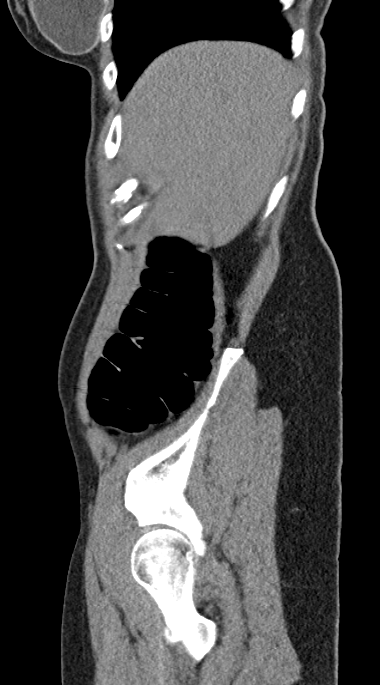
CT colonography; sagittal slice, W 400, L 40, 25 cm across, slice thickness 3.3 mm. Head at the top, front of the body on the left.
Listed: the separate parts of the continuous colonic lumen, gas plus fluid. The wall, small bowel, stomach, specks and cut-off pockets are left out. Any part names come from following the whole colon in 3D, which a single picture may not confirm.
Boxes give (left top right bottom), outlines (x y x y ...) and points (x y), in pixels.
The fluid lies against the back wall of the bowel, so the patient is supine (lying on the back).
The plane lies 10 cm right of the midline. One piece of colon lumen.
1. Ascending colon near the cecum: outline (161 241 185 245 210 267 215 262 208 276 223 286 224 326 205 331 223 336 218 347 208 347 202 377 180 371 191 387 181 409 172 410 157 394 166 413 153 422 121 404 145 424 123 429 94 415 90 396 114 401 91 392 91 378 102 359 123 373 105 355 115 335 145 350 139 343 145 335 121 326 128 308 151 314 132 303 138 291 172 295 143 283 148 269 178 272 150 265); 4.0 cm wide; about 5% fluid, not tagged, about 30 HU, up to 10 mm deep, fluid at (210 277 224 326) and (209 332 223 347).